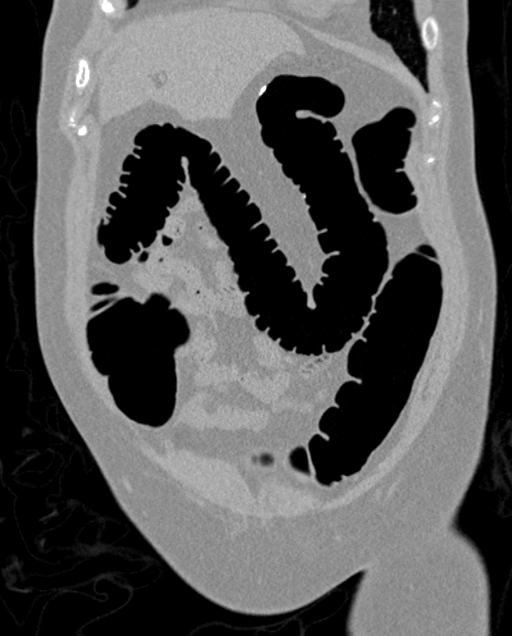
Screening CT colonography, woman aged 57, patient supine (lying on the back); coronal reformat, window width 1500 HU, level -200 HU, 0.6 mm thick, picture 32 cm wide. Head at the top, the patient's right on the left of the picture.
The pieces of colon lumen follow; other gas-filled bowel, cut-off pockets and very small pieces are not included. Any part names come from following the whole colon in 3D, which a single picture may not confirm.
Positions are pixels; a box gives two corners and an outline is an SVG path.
6 separate pieces of colon lumen.
Cecum, on the patient's right, at x1=87 y1=294 x2=188 y2=425: 5.0 cm wide, no fluid. Cecum near the ascending colon, on the patient's right, at x1=93 y1=283 x2=117 y2=293: 0.7 cm wide, gas only. Transverse colon, across the midline, at outline M280 76L322 78L342 92L343 104L333 115L310 109L294 115L332 125V140L341 143L357 192L386 242V269L360 328L339 350L327 351L322 343L317 355L297 352L296 346L287 350L281 337L270 336L269 325L258 328L260 315L248 311L250 292L240 287L230 247L191 183L187 156H180L184 181L176 180L178 199L165 206L168 214L149 245L137 241L139 249L130 247L128 259L116 263L98 240L102 220L107 225L112 217L108 207L117 208L110 196H127L119 188L128 186L121 175L131 173L123 169L124 161L129 155L141 158L134 151L142 149L135 144L137 134L150 125L170 124L209 143L208 154L219 157L213 172L228 170L221 185L234 179L235 192L247 193L245 205L253 203L260 215L249 229L265 225L269 233L263 241L276 243L270 252L282 253L284 265L294 271L290 281L298 280L305 305L314 310L315 285L329 275L324 262L341 252L322 249L318 235L328 229L317 228L306 193L263 140L257 101Z: 3.5 cm wide, gas-filled, no fluid. Sigmoid colon, on the patient's left, at x1=291 y1=448 x2=307 y2=471: 1.0 cm wide, gas-filled, no fluid. Sigmoid colon near the descending colon, on the patient's left, at outline M411 253L434 262L440 271L439 310L421 364L396 419L359 469L341 474L340 479L328 484L322 483L311 457L310 440L315 435L330 439L320 429L322 416L327 409L340 406L335 399L343 384L362 383L361 378L349 373V353L357 340L368 341L363 333L371 323L370 317L377 313V297L394 277L396 265Z: 3.8 cm wide, filled with gas. Descending colon running into the splenic flexure, on the patient's left, at x1=352 y1=109 x2=415 y2=213: 3.1 cm wide, no fluid.